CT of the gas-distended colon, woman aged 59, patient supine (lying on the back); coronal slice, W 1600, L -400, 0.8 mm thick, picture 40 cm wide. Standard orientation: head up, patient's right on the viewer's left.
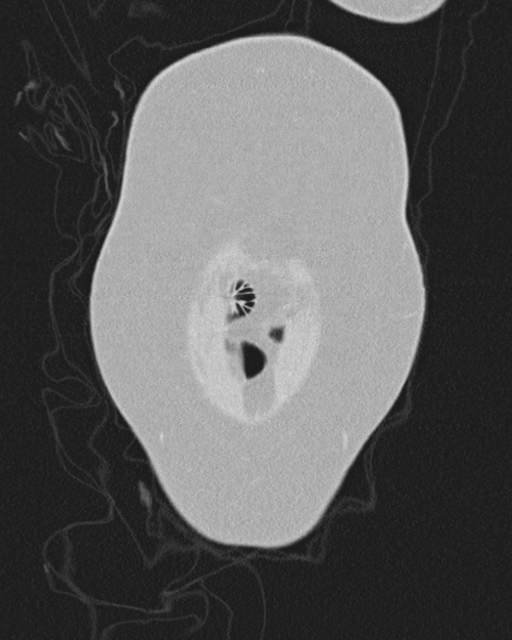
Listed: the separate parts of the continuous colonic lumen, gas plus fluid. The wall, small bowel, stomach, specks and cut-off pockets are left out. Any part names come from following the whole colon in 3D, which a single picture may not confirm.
Pixels: a box is [left, top, right, bottom], an outline [x, y, x, y, ...], a point [x, y].
Colon lumen: one piece.
1. Cecum, near the midline: [243, 344, 264, 377]; 1.5 cm wide; gas only.